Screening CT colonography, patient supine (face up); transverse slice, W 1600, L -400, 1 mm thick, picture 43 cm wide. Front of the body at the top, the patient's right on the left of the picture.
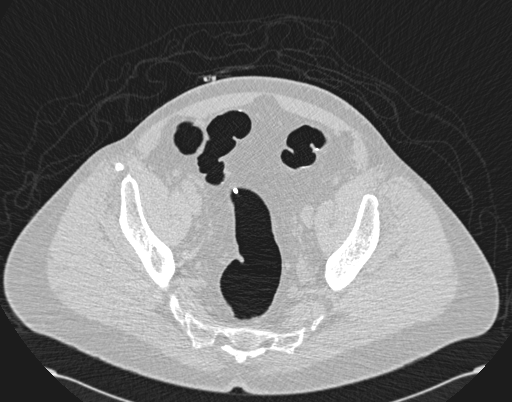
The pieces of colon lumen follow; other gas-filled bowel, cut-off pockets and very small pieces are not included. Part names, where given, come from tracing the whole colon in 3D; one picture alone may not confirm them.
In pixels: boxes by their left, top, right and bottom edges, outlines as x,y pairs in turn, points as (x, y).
The slice lies about 9 cm below the top of the iliac crests. Colon lumen: 4 pieces.
1. Cecum, on the patient's right: (l=174, t=123, r=202, b=153); 2.2 cm wide; no fluid.
2. Sigmoid colon, on the patient's right: outline (230,111,245,114,250,121,250,128,240,138,235,135,231,136,235,142,233,147,217,158,217,161,222,162,223,165,222,179,218,183,211,183,206,179,207,173,200,171,198,157,203,153,207,141,210,140,207,127,217,116); 2.1 cm wide; gas only.
3. Sigmoid colon near the rectum, near the midline: (l=221, t=189, r=280, b=318); 4.2 cm wide; filled with gas.
4. Sigmoid colon, on the patient's left: outline (305,125,319,131,324,141,320,147,315,146,312,142,309,143,308,146,315,156,311,163,296,167,289,166,281,157,284,150,292,154,294,153,294,150,287,144,288,136,293,131); 1.8 cm wide; no fluid.
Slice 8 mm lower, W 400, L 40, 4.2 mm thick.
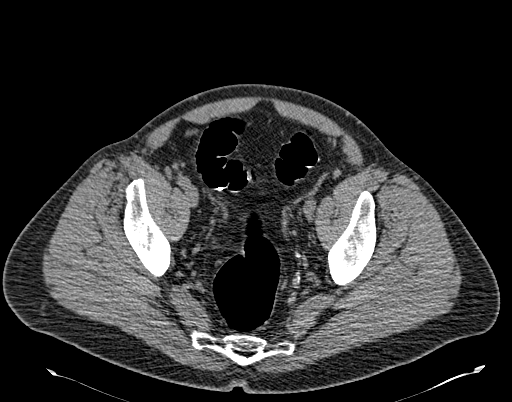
The open lumen of the colon shows in 3 places.
1. Sigmoid colon, on the patient's right: (l=197, t=120, r=245, b=188); 2.3 cm wide; gas-filled; some tagged residue lies along the wall.
2. Rectosigmoid region, near the midline: (l=214, t=238, r=278, b=329); 4.9 cm wide; filled with gas.
3. Sigmoid colon, on the patient's left: outline (299,134,302,134,310,142,316,159,312,164,305,163,303,165,306,170,301,176,295,177,288,182,283,181,278,175,276,161,278,159,282,162,285,161,285,158,280,154,283,146,290,145,293,142,293,138); 2.1 cm wide; gas-filled, no fluid.
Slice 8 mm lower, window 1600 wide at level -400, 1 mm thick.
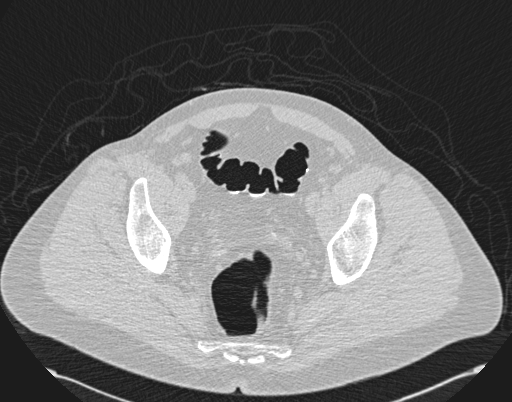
3 separate pieces of colon lumen.
1. Sigmoid colon, on the patient's right: outline (213,131,225,138,225,143,219,148,212,150,208,153,202,154,201,153,205,149,203,143,208,141,207,137,209,137,211,135,211,132); 1.3 cm wide; filled with gas.
2. Sigmoid colon, across the midline: outline (297,143,306,147,306,167,304,173,296,178,299,183,296,190,290,192,273,192,267,186,262,192,251,192,248,182,243,189,228,189,225,182,218,184,208,176,209,170,201,162,217,155,220,159,215,166,217,170,229,159,237,159,240,166,245,162,254,163,258,167,259,175,263,169,271,172,273,185,278,191,278,181,282,183,284,179,276,172,277,161,287,150,296,151,294,145); 2.2 cm wide; gas, with bright residue at its wall.
3. Rectosigmoid region, near the midline: (l=212, t=252, r=270, b=334); 3.4 cm wide; gas-filled, no fluid.